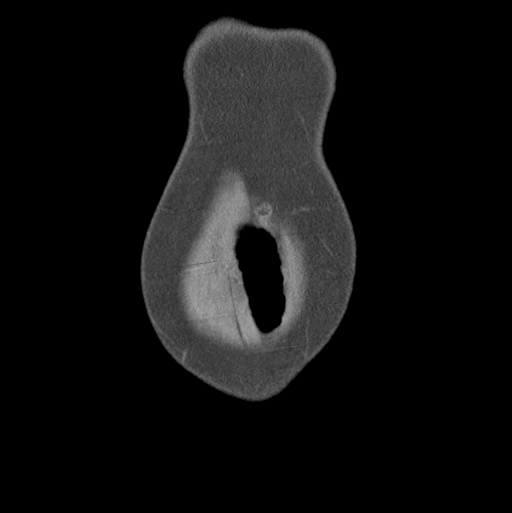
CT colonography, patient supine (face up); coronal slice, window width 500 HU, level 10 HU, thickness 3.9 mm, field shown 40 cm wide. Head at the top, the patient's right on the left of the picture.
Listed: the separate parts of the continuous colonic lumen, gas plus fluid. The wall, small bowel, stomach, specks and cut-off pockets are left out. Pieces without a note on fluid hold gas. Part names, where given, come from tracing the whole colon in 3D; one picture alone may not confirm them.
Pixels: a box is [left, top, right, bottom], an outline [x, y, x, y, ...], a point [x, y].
The open lumen of the colon shows in one place.
Transverse colon, near the midline, at [241, 233, 282, 326]: 2.5 cm wide.